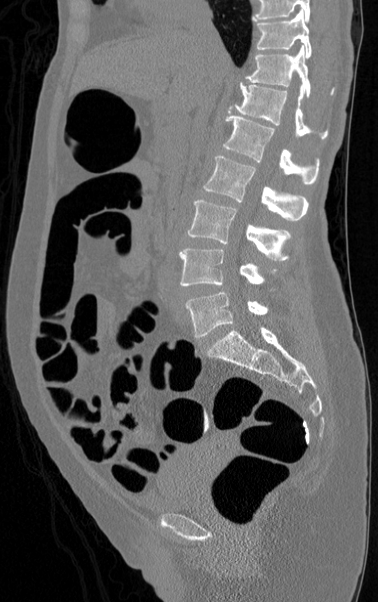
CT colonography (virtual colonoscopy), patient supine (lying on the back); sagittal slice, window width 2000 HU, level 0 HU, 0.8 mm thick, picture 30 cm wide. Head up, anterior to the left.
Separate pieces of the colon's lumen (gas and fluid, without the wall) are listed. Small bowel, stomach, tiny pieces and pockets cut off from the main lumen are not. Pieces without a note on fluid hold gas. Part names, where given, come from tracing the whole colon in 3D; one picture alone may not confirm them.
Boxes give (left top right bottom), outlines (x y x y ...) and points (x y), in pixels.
The plane lies in the midline. 7 separate pieces of colon lumen.
1. Loop of colon: (66 90 140 172); 4.8 cm wide.
2. Loop of colon: outline (144 302 152 303 157 309 155 313 146 309 144 310 153 319 154 326 150 331 145 332 133 324 133 328 142 339 140 341 132 340 132 345 123 347 118 341 118 335 121 327 128 320 133 310 138 307 141 308); 1.4 cm wide.
3. Loop of colon: (151 340 200 390); 2.1 cm wide.
4. Loop of colon: (163 398 208 442); 3.2 cm wide; about 5% fluid, tagged (790 HU), up to 5 mm deep, fluid at (202 412 208 434).
5. Rectum: outline (241 456 282 465 288 474 264 494 259 506 252 512 251 519 240 523 219 512 212 496 212 487 222 471); 3.9 cm wide; gas, with bright residue at its wall.
6. Loop of colon: (213 378 261 429); 2.8 cm wide.
7. Loop of colon: (241 399 308 462); 3.3 cm wide; a little fluid, tagged bright, near 1710 HU, up to 5 mm deep, fluid at (302 423 308 443).